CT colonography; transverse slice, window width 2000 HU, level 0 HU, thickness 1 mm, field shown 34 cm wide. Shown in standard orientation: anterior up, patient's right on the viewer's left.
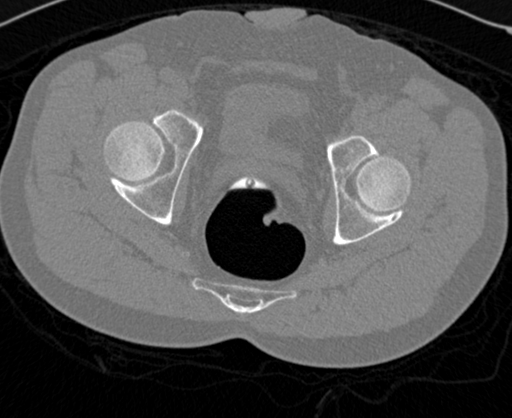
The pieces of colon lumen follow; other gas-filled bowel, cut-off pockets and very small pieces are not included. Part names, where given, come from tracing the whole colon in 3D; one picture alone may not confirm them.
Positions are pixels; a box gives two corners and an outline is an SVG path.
The fluid lies against the front wall of the bowel, so the patient is prone.
Height: about 13 cm below the top of the iliac crests. The open lumen of the colon shows in one place.
| Part | Side | Place | Width | Content |
| --- | --- | --- | --- | --- |
| rectum | across the midline | x1=206 y1=177 x2=304 y2=279 | 4.0 cm | about 5% fluid, contrast-tagged, about 600 HU, up to 10 mm deep, fluid at x1=230 y1=177 x2=267 y2=191 |
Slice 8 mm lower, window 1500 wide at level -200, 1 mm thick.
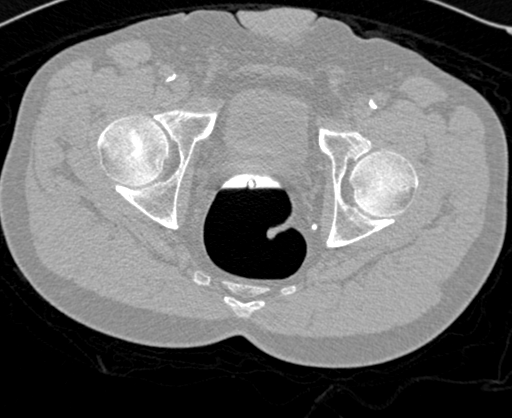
Colon lumen: one piece.
| Part | Side | Place | Width | Content |
| --- | --- | --- | --- | --- |
| rectum | across the midline | x1=204 y1=173 x2=305 y2=278 | 4.1 cm | fluid fills about 10%, contrast-tagged, about 760 HU, up to 12 mm deep, fluid at x1=221 y1=173 x2=281 y2=190 |
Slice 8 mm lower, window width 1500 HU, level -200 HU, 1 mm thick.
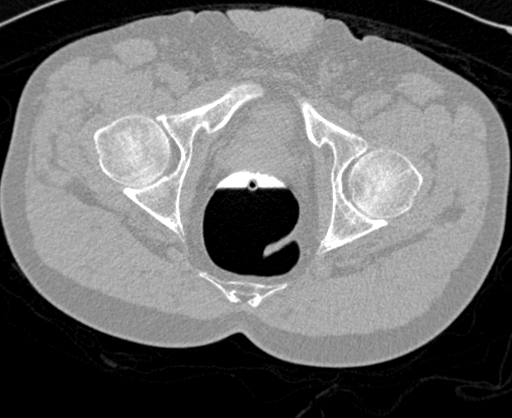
Colon lumen: one piece.
| Part | Side | Place | Width | Content |
| --- | --- | --- | --- | --- |
| rectum | near the midline | x1=204 y1=170 x2=298 y2=275 | 4.5 cm | about 10% fluid, contrast-tagged, about 1010 HU, up to 14 mm deep, fluid at x1=216 y1=170 x2=248 y2=190 and x1=253 y1=174 x2=286 y2=191 |